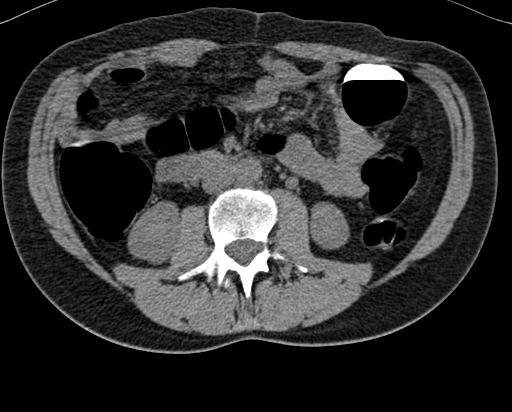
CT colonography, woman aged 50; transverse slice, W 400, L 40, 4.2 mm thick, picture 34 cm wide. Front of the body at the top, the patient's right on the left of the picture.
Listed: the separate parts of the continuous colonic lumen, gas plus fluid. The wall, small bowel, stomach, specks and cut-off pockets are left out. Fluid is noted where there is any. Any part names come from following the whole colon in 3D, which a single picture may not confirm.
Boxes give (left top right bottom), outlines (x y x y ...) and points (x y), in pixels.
The fluid lies against the front wall of the bowel, so the patient is prone (face down).
The slice lies about 5 cm above the iliac crests. 6 separate pieces of colon lumen.
1. Ascending colon, on the patient's right: (61 143 150 236); 4.5 cm wide.
2. Transverse colon near the hepatic flexure, on the patient's right: (158 125 187 151); 1.6 cm wide.
3. Transverse colon, on the patient's right: (187 110 221 146); 2.1 cm wide.
4. Transverse colon, on the patient's left: (344 64 405 124); 3.7 cm wide; about 25% fluid, tagged (890 HU), up to 13 mm deep, fluid at (344 64 402 83).
5. Transverse colon, on the patient's left: outline (372 161 383 165 396 174 399 173 399 168 404 169 414 178 399 201 386 211 379 211 373 206 371 185 363 177 365 166); 2.1 cm wide.
6. Descending colon, on the patient's left: (382 223 392 240); 0.6 cm wide.